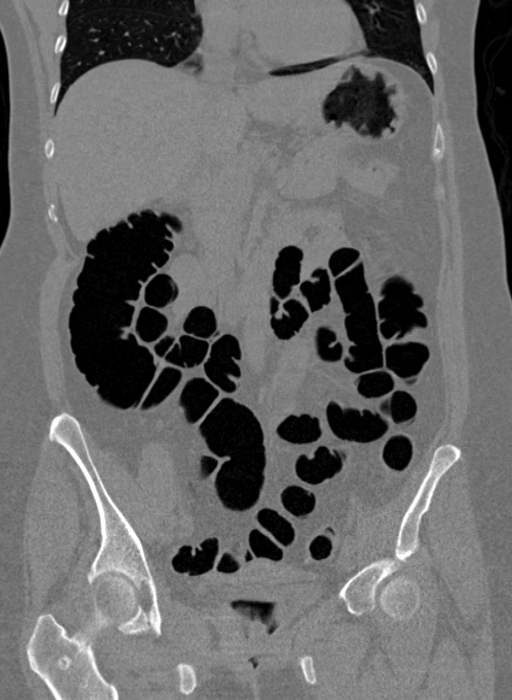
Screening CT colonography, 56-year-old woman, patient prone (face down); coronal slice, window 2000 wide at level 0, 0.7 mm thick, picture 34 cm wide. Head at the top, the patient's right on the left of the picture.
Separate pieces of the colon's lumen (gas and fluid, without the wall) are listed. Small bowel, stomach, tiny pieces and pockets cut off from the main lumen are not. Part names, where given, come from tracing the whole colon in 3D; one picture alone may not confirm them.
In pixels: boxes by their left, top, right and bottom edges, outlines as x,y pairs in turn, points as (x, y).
The open lumen of the colon shows in 8 places.
Right colic (hepatic) flexure running into the ascending colon, on the patient's right, at outline (142,212,179,224,164,224,170,236,163,238,172,243,170,250,162,249,167,259,160,266,152,260,155,271,137,280,137,298,124,300,133,310,118,336,134,336,155,369,137,404,121,407,104,399,98,384,79,369,69,322,86,257,95,257,89,243,121,223,132,229,128,218): 3.8 cm wide, no fluid. Ascending colon, on the patient's right, at outline (167,367,179,371,180,377,176,385,158,403,152,403,145,407,143,406,144,401,150,393,154,384,158,380,163,370): 1.3 cm wide, gas only. Upper cecum or lowest ascending colon, on the patient's right, at outline (194,378,202,378,217,390,217,395,202,415,195,421,189,421,186,407,181,401,181,395,187,383): 2.0 cm wide, gas-filled, no fluid. Cecum near the ascending colon, near the midline, at (l=200, t=399, r=264, b=510): 3.4 cm wide, no fluid. Sigmoid colon, on the patient's left, at (l=310, t=536, r=330, b=558): 1.3 cm wide, no fluid. Transverse colon, on the patient's left, at (l=379, t=278, r=425, b=338): 2.2 cm wide, gas only. Junction of the sigmoid and descending colon, on the patient's left, at (l=383, t=436, r=411, b=469): 1.8 cm wide, gas-filled, no fluid. Transverse colon, on the patient's left, at (l=386, t=342, r=428, b=376): 2.1 cm wide, filled with gas.